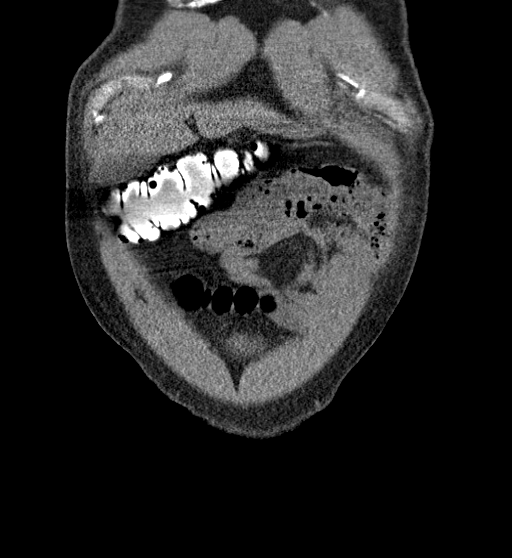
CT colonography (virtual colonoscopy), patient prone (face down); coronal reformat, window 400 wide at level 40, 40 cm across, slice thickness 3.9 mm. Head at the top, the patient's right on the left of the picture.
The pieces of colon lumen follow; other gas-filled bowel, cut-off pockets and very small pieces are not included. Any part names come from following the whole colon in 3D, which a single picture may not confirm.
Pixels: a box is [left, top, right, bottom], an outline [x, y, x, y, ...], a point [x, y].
The open lumen of the colon shows in 5 places.
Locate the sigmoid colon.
On the patient's right, [179, 280, 200, 304], 1.3 cm wide, no fluid; near the midline, [214, 290, 230, 306], 1.2 cm wide, no fluid; near the midline, [236, 289, 255, 308], 1.4 cm wide, gas only.
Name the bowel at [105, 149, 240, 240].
Transverse colon, 4.2 cm wide, filled with fluid, contrast-tagged, about 540 HU.
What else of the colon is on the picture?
Transverse colon, near the midline, outline [260, 142, 264, 143, 268, 147, 269, 156, 264, 160, 257, 157, 253, 157, 251, 159, 251, 166, 248, 168, 243, 162, 245, 156, 247, 154, 252, 155, 255, 149, 257, 148, 258, 143], 1.1 cm wide, fluid for the most part.